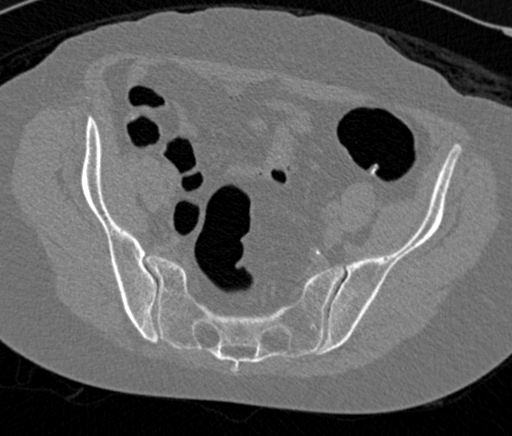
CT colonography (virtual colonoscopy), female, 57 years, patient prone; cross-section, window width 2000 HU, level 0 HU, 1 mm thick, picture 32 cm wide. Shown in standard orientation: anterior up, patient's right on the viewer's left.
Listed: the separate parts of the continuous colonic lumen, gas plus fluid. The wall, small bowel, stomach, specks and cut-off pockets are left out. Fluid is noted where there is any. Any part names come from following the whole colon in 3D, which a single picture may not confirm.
In pixels: boxes by their left, top, right and bottom edges, outlines as x,y pairs in turn, points as (x, y).
Level: about 6 cm below the iliac crests. Colon lumen: 2 pieces.
1. Sigmoid colon, near the midline: (l=195, t=186, r=250, b=289); 2.8 cm wide.
2. Sigmoid-descending junction, on the patient's left: (l=338, t=108, r=413, b=180); 3.3 cm wide.